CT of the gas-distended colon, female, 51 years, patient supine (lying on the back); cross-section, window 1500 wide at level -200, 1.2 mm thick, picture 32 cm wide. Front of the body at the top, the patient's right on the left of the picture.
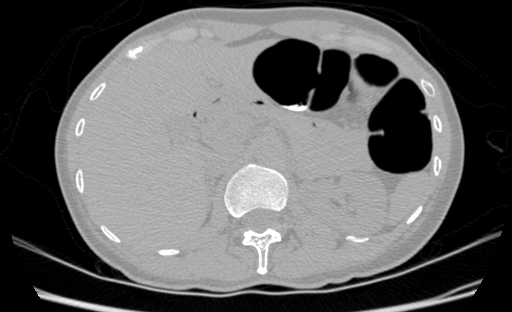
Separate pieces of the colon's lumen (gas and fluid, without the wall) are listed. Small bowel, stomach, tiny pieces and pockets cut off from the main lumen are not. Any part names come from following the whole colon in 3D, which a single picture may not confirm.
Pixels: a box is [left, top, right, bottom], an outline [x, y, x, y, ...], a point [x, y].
Height: about 11 cm above the iliac crests. 3 separate pieces of colon lumen.
1. Splenic flexure running into the transverse colon, on the patient's left: [254, 39, 349, 110]; 3.6 cm wide; under 5% fluid, tagged (740 HU), up to 6 mm deep, fluid at [284, 102, 305, 110].
2. Transverse colon, on the patient's left: [356, 54, 397, 85]; 1.7 cm wide; no fluid.
3. Descending colon near the splenic flexure, on the patient's left: [369, 79, 431, 172]; 3.1 cm wide; gas only.
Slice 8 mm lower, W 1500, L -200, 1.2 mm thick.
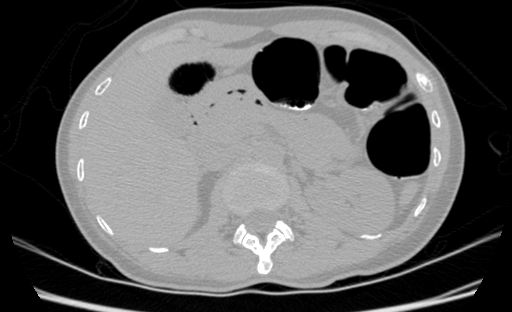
The open lumen of the colon shows in 4 places.
1. Right colic (hepatic) flexure, on the patient's right: [170, 64, 213, 94]; 1.7 cm wide; no fluid.
2. Transverse colon near the splenic flexure, near the midline: [252, 38, 319, 110]; 3.7 cm wide; 5% of it is fluid, contrast-tagged, about 360 HU, up to 6 mm deep, fluid at [283, 101, 313, 110].
3. Transverse colon, on the patient's left: outline [331, 46, 343, 48, 346, 64, 351, 52, 357, 49, 396, 61, 406, 79, 398, 94, 384, 100, 374, 99, 363, 107, 349, 103, 345, 97, 349, 82, 338, 80, 326, 65, 324, 51]; 2.9 cm wide; filled with gas.
4. Descending colon near the splenic flexure, on the patient's left: [367, 104, 429, 176]; 3.8 cm wide; filled with gas.
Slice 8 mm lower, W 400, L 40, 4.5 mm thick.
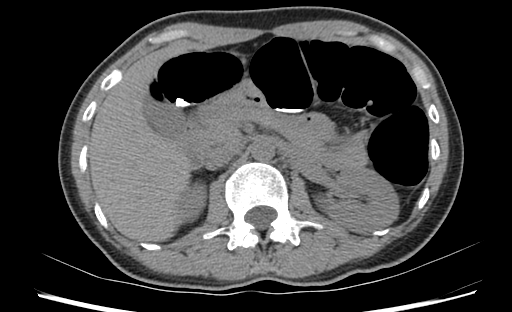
The open lumen of the colon shows in 4 places.
1. Right colic (hepatic) flexure, on the patient's right: [159, 53, 240, 101]; 2.8 cm wide; gas-filled; some tagged residue lies along the wall.
2. Transverse colon, near the midline: [251, 39, 311, 107]; 3.1 cm wide; gas-filled; some tagged residue lies along the wall.
3. Transverse colon, on the patient's left: outline [313, 41, 339, 43, 348, 50, 362, 47, 390, 57, 403, 67, 412, 82, 413, 98, 403, 106, 375, 114, 368, 109, 375, 106, 371, 97, 359, 106, 345, 103, 345, 85, 336, 97, 323, 97, 319, 92, 320, 81, 307, 58, 312, 55]; 3.0 cm wide; gas only.
4. Descending colon near the splenic flexure, on the patient's left: [369, 108, 427, 183]; 3.1 cm wide; gas only.